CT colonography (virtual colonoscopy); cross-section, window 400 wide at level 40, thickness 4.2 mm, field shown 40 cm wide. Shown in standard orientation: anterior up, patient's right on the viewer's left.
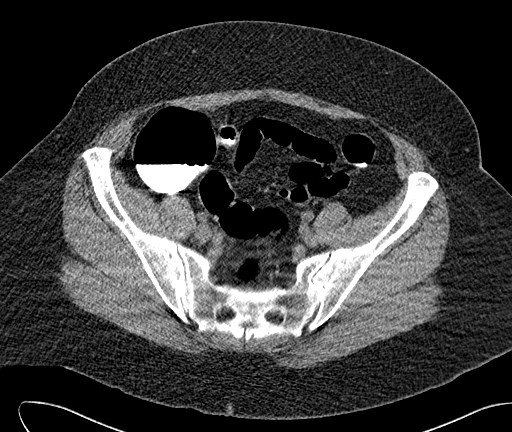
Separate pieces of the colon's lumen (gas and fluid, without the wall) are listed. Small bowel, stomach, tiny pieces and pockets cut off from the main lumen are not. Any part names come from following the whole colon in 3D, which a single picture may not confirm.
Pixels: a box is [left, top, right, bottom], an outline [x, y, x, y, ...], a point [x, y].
The fluid lies against the back wall of the bowel, so the patient is supine.
Level: about 6 cm below the iliac crests. Colon lumen: 4 pieces.
1. Cecum near the ascending colon, on the patient's right: [135, 108, 214, 192]; 5.5 cm wide; about 30% fluid, contrast-tagged, about 1150 HU, up to 25 mm deep, fluid at [137, 161, 207, 192].
2. Sigmoid colon, on the patient's right: [201, 173, 232, 211]; 2.1 cm wide; no fluid.
3. Sigmoid colon, near the midline: outline [239, 203, 248, 206, 252, 213, 256, 211, 261, 213, 266, 211, 276, 212, 283, 221, 278, 225, 274, 225, 266, 232, 262, 233, 259, 229, 251, 236, 232, 233, 221, 224, 221, 218]; 2.2 cm wide; gas only.
4. Sigmoid colon, on the patient's left: [344, 136, 372, 160]; 1.7 cm wide; filled with gas.